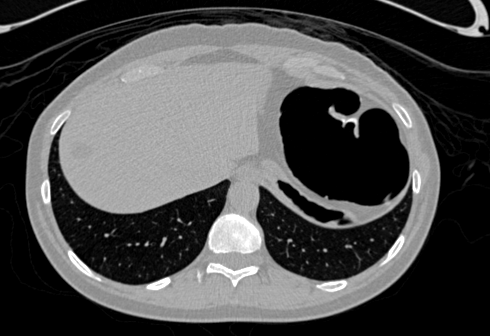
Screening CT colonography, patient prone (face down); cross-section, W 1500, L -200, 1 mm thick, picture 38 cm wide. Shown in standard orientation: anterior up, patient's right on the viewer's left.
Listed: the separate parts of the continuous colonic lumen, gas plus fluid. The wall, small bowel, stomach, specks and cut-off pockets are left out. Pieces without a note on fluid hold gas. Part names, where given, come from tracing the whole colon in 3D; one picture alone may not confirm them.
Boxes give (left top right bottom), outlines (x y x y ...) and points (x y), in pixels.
The slice lies about 21 cm above the top of the iliac crests. Colon lumen: one piece.
1. Left colic (splenic) flexure running into the transverse colon, on the patient's left: (280 87 408 204); 5.4 cm wide; gas-filled; some tagged residue lies along the wall.